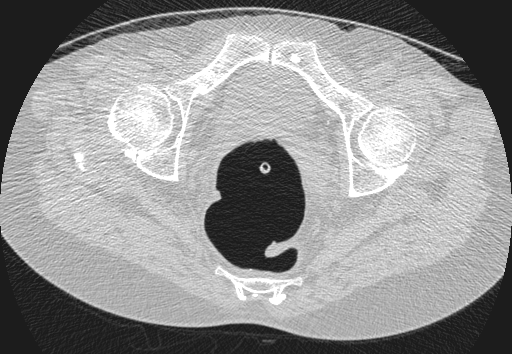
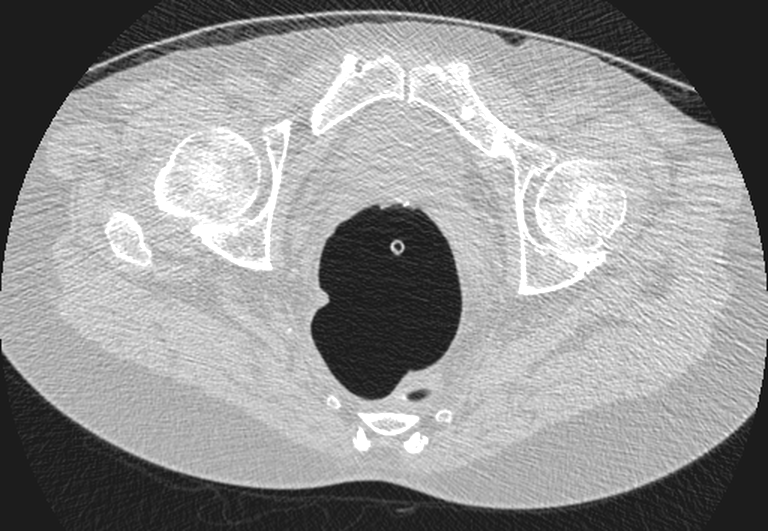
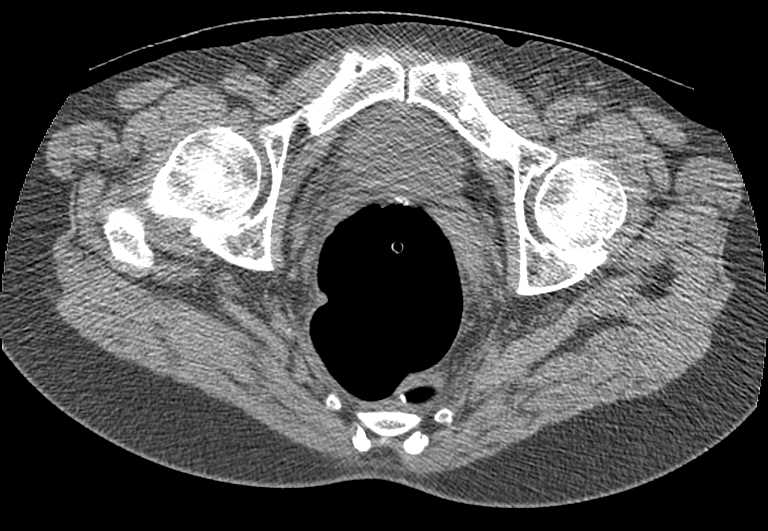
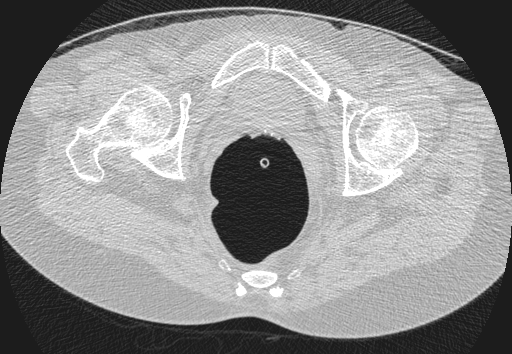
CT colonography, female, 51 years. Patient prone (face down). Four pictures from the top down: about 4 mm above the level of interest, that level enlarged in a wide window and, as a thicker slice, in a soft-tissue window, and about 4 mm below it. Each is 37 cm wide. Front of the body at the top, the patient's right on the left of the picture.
The slice lies about 12 cm below the top of the iliac crests.
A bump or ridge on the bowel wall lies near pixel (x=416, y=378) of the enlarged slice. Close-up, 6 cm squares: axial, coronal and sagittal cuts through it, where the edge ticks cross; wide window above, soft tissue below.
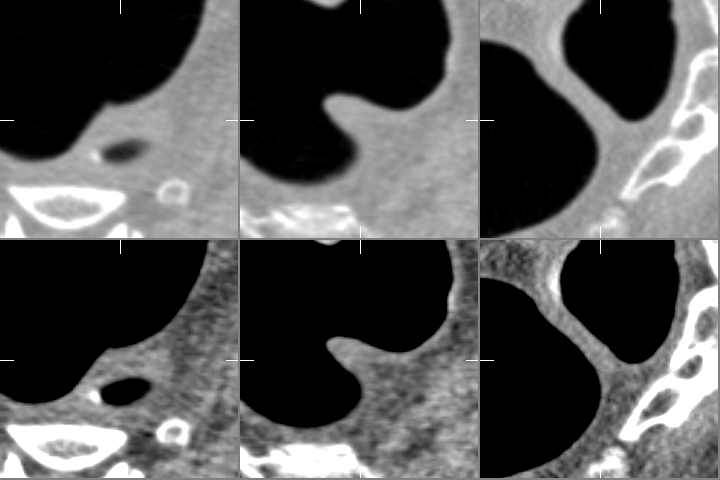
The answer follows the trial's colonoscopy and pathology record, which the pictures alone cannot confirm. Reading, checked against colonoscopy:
Likely a fold or residue; no polyp is recorded here or elsewhere in this colon.